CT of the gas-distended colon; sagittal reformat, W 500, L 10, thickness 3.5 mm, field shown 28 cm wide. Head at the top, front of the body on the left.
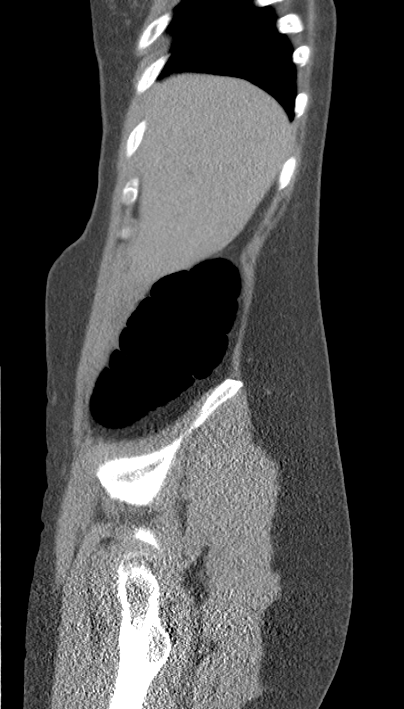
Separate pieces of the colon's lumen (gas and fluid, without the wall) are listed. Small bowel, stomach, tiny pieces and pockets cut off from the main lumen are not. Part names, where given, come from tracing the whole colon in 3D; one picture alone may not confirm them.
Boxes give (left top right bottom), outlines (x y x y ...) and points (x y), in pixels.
Patient prone (lying on the front): fluid settles along the front wall.
The plane lies 11 cm right of the midline. Colon lumen: 2 pieces.
1. Colon: outline (107 371 111 372 122 384 149 405 145 406 135 418 116 425 98 418 93 409 93 399 98 384); 2.9 cm wide; gas-filled, no fluid.
2. Colon: outline (216 262 229 265 237 283 232 318 228 328 220 332 225 337 220 359 205 376 199 378 191 372 192 380 187 386 160 403 153 403 112 368 116 352 132 360 120 343 114 343 117 329 145 299 161 305 152 295 160 280 181 272 193 279 192 270 197 266); 5.4 cm wide; under 5% fluid, untagged (-20 HU), fluid at (114 319 128 346).